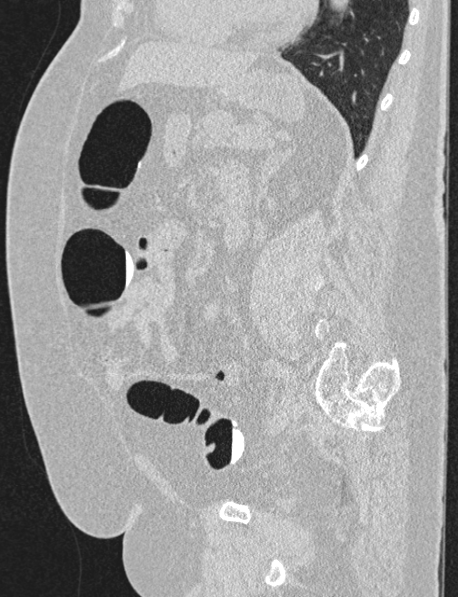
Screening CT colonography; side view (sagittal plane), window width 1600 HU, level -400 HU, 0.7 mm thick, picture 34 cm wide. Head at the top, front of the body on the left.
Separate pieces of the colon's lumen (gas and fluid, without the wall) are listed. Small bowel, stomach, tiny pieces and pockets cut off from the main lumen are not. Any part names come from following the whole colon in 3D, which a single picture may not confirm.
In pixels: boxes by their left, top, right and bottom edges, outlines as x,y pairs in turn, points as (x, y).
The fluid lies against the back wall of the bowel, so the patient is supine (lying on the back).
The plane lies 4 cm left of the midline. The open lumen of the colon shows in 7 places.
1. Loop of colon: (l=62, t=230, r=132, b=304); 4.9 cm wide; fluid fills about 5%, tagged (1000 HU), up to 6 mm deep, fluid at (l=125, t=252, r=132, b=285).
2. Loop of colon: (l=79, t=101, r=150, b=188); 4.2 cm wide; gas only.
3. Loop of colon: (l=83, t=188, r=118, b=208); 1.3 cm wide; gas-filled, no fluid.
4. Loop of colon: (l=88, t=308, r=106, b=315); 0.6 cm wide; gas-filled, no fluid.
5. Loop of colon: (l=127, t=380, r=198, b=423); 2.6 cm wide; gas only.
6. Loop of colon: (l=197, t=409, r=209, b=423); 0.6 cm wide; filled with gas.
7. Loop of colon: (l=205, t=419, r=243, b=468); 2.0 cm wide; fluid fills about 30%, contrast-tagged, about 980 HU, up to 11 mm deep, fluid at (l=229, t=421, r=243, b=462).